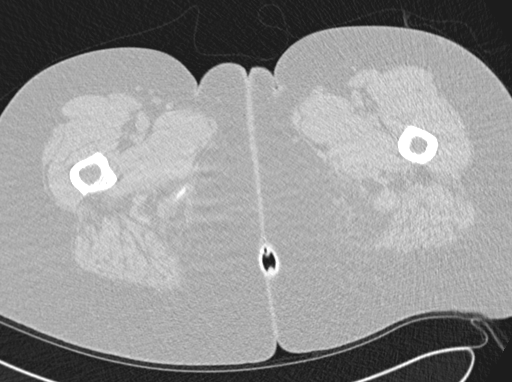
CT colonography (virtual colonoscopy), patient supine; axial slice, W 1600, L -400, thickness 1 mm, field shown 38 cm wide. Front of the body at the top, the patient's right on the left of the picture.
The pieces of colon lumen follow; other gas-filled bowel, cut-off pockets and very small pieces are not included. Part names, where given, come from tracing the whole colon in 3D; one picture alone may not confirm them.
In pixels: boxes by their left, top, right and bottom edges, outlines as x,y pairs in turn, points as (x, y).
Height: about 22 cm below the top of the iliac crests. One piece of colon lumen.
| Part | Side | Place | Width | Content |
| --- | --- | --- | --- | --- |
| loop of colon | on the patient's left | (l=263, t=254, r=274, b=268) | 0.6 cm | gas, with bright residue at its wall |